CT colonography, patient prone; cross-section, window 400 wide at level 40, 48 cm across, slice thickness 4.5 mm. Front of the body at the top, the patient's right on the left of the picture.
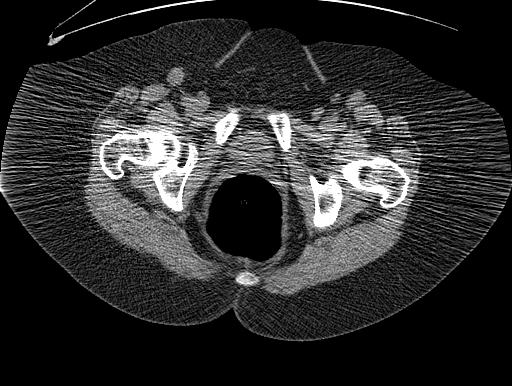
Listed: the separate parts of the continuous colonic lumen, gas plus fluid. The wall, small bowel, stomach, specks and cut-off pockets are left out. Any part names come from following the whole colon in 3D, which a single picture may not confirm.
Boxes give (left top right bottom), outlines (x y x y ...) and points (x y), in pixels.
Height: about 16 cm below the top of the iliac crests. The open lumen of the colon shows in one place.
1. Rectum, near the midline: (210 176 279 257); 5.9 cm wide; filled with gas.